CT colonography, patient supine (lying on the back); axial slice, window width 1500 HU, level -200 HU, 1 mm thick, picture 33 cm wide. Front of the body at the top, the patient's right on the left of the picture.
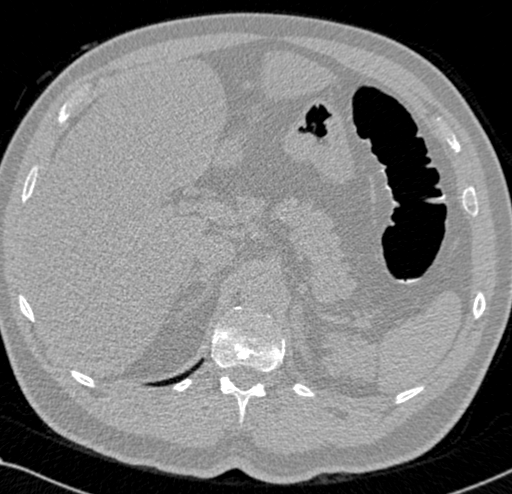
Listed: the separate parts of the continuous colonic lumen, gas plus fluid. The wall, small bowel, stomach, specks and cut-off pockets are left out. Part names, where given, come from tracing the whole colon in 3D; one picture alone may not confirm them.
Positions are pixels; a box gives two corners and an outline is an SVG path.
Height: about 14 cm above the top of the iliac crests. Colon lumen: one piece.
| Part | Side | Place | Width | Content |
| --- | --- | --- | --- | --- |
| left colic (splenic) flexure running into the transverse colon | on the patient's left | outline M362 87L378 90L405 109L415 124L414 136L422 139L424 155L430 160L424 166L434 168L438 174L433 187L441 194L422 200L445 206L444 231L430 264L411 283L398 281L384 255L382 237L388 227L396 224L392 215L401 205L388 183L387 165L372 151L371 139L357 132L353 97Z | 3.3 cm | a little fluid, contrast-tagged, about 280 HU, up to 4 mm deep, fluid at x1=398 y1=277 x2=417 y2=283 |
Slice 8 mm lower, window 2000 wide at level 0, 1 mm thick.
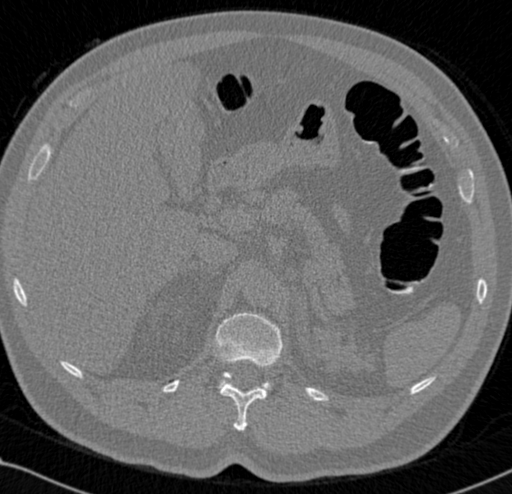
Colon lumen: 4 pieces.
| Part | Side | Place | Width | Content |
| --- | --- | --- | --- | --- |
| hepatic flexure | near the midline | x1=217 y1=75 x2=244 y2=109 | 1.4 cm | filled with gas |
| left colic (splenic) flexure running into the transverse colon | on the patient's left | outline M361 82L377 84L398 97L401 113L393 120L391 128L394 129L409 116L416 126V135L402 141L397 148L402 150L418 141L415 149L421 157L408 165H395L381 151L377 140L365 139L356 130V115L346 108V98L349 91Z | 2.7 cm | gas-filled, no fluid |
| descending colon running into the left colic (splenic) flexure | on the patient's left | x1=381 y1=197 x2=441 y2=294 | 3.3 cm | 5% of it is fluid, tagged (320 HU), fluid at x1=390 y1=280 x2=419 y2=294 |
| left colic (splenic) flexure | on the patient's left | outline M426 169L429 170L433 175L432 180L426 185H419L410 189L403 187L401 181L402 177Z | 0.9 cm | gas, with bright residue at its wall |
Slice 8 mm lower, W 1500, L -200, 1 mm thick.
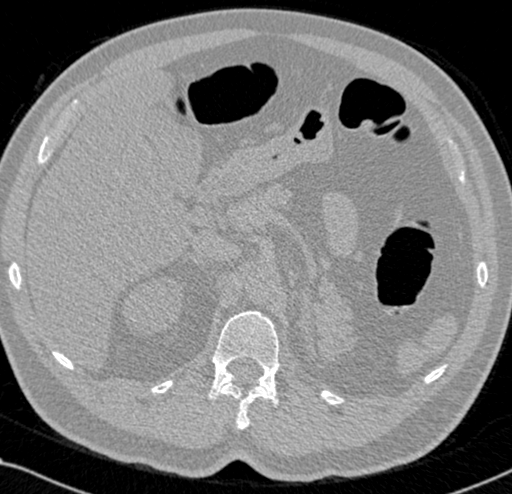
Colon lumen: 3 pieces.
| Part | Side | Place | Width | Content |
| --- | --- | --- | --- | --- |
| transverse colon running into the hepatic flexure | near the midline | x1=189 y1=63 x2=277 y2=123 | 3.3 cm | gas-filled, no fluid |
| transverse colon near the left colic (splenic) flexure | on the patient's left | x1=339 y1=79 x2=404 y2=127 | 2.5 cm | gas only |
| descending colon running into the left colic (splenic) flexure | on the patient's left | x1=377 y1=227 x2=433 y2=304 | 3.2 cm | gas-filled, no fluid |